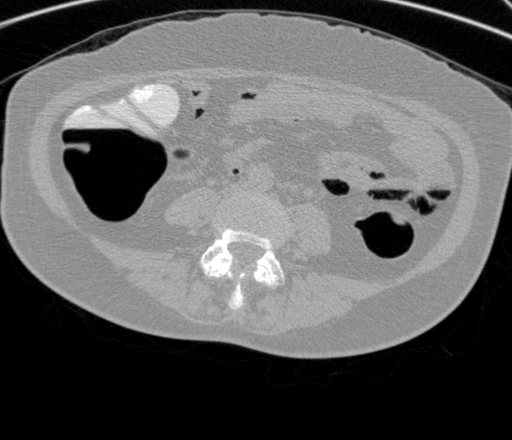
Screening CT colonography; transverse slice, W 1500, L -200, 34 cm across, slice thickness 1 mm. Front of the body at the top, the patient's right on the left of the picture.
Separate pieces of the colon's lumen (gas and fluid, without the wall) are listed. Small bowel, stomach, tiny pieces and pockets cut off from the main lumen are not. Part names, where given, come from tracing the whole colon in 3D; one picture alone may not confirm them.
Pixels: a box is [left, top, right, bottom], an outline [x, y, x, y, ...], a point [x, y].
Position: prone (lying on the front), as the fluid layers on the front side.
Level: at the top of the iliac crests. The open lumen of the colon shows in 2 places.
1. Ascending colon near the cecum, on the patient's right: [63, 103, 165, 220]; 4.8 cm wide; fluid fills about 20%, contrast-tagged, about 260 HU, up to 19 mm deep, fluid at [63, 103, 128, 130].
2. Descending colon, on the patient's left: [356, 213, 412, 256]; 2.4 cm wide; filled with gas.